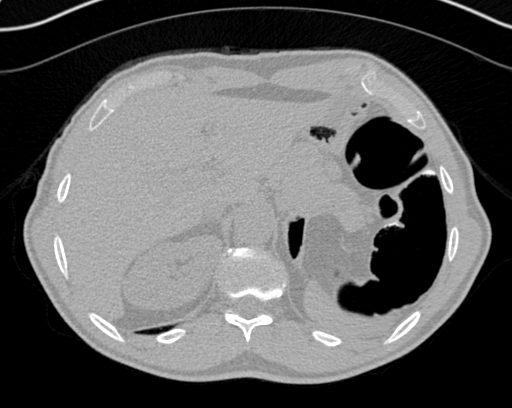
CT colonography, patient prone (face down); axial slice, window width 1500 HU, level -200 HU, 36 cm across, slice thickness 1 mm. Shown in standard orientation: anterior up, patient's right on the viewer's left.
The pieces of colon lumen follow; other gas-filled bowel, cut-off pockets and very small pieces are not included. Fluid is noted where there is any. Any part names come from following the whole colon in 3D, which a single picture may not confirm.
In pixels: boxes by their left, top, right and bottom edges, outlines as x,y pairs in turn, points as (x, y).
Level: about 15 cm above the iliac crests. 3 separate pieces of colon lumen.
Colonic loop, on the patient's left, at outline (425,171,434,172,438,181,446,232,441,262,431,284,412,302,383,313,366,314,342,306,339,294,344,286,362,287,369,281,380,280,371,270,373,252,379,250,374,244,375,237,382,229,405,227,400,220,404,211,401,192): 4.4 cm wide, a little fluid, contrast-tagged, about 440 HU, up to 4 mm deep, fluid at (l=423, t=171, r=435, b=176). Colonic loop, on the patient's left, at (l=346, t=117, r=426, b=188): 3.8 cm wide. Colonic loop, on the patient's left, at (l=380, t=195, r=396, b=217): 1.1 cm wide.
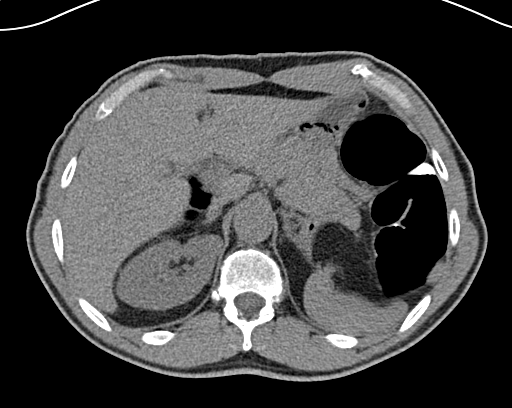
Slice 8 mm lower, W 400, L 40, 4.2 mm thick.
Colon lumen: 2 pieces.
Colonic loop, on the patient's left, at (l=342, t=116, r=424, b=183): 4.2 cm wide. Colonic loop, on the patient's left, at (l=373, t=164, r=446, b=287): 3.5 cm wide, about 5% fluid, tagged (540 HU), up to 9 mm deep, fluid at (l=413, t=164, r=437, b=176).
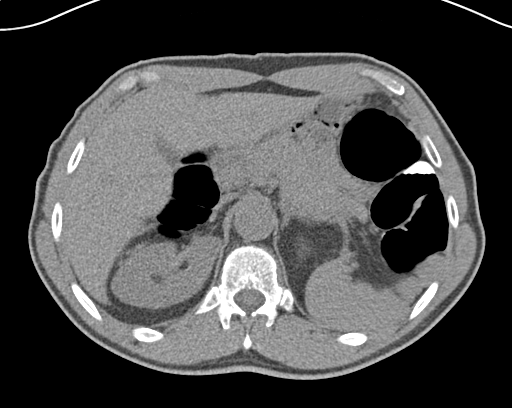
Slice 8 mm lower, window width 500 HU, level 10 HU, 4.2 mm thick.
4 separate pieces of colon lumen.
Colonic loop, on the patient's right, at outline (174,202,208,210,208,212,205,218,200,222,191,220,190,222,193,225,187,228,174,227,171,224,160,220,160,217): 1.7 cm wide. Colonic loop, on the patient's right, at (l=176, t=166, r=217, b=206): 2.4 cm wide. Colonic loop, on the patient's left, at (l=341, t=110, r=413, b=180): 4.1 cm wide. Colonic loop, on the patient's left, at outline (417,162,426,162,434,170,446,220,445,244,409,266,398,268,384,253,385,236,395,231,407,233,407,225,435,190,418,195,410,203,407,215,387,227,375,222,372,205,384,187,405,176): 2.6 cm wide, about 5% fluid, tagged bright, near 540 HU, up to 11 mm deep, fluid at (l=405, t=162, r=434, b=176).